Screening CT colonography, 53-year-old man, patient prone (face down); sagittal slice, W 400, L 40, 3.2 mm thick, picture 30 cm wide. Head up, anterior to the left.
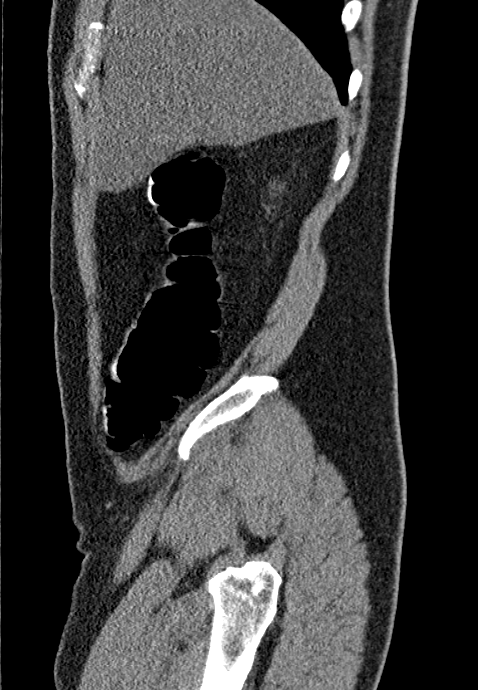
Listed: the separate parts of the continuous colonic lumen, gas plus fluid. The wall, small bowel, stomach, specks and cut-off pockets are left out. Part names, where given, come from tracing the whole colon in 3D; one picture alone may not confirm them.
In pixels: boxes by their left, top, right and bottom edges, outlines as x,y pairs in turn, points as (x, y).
The plane lies 12 cm right of the midline. Colon lumen: 4 pieces.
Stretch from the ascending colon to the cecum at outline (195,285,217,289,213,302,218,321,206,331,215,338,213,361,208,366,195,364,195,369,204,374,190,394,174,391,169,395,176,405,168,418,157,420,158,428,153,434,148,436,142,430,139,436,116,448,111,441,119,437,105,428,105,420,108,424,112,420,104,414,115,406,98,390,108,388,110,382,121,387,125,384,121,377,113,376,111,364,116,358,121,360,154,295,159,290): 4.5 cm wide, a little fluid, up to 6 mm deep, fluid at (l=111, t=359, r=120, b=379). Hepatic flexure at (l=148, t=160, r=222, b=219): 3.3 cm wide, about 5% fluid, tagged (330 HU), up to 4 mm deep, fluid at (l=148, t=177, r=154, b=200). Ascending colon at (l=168, t=258, r=214, b=282): 1.5 cm wide, gas only. Ascending colon at (l=172, t=229, r=208, b=253): 1.4 cm wide, gas-filled, no fluid.